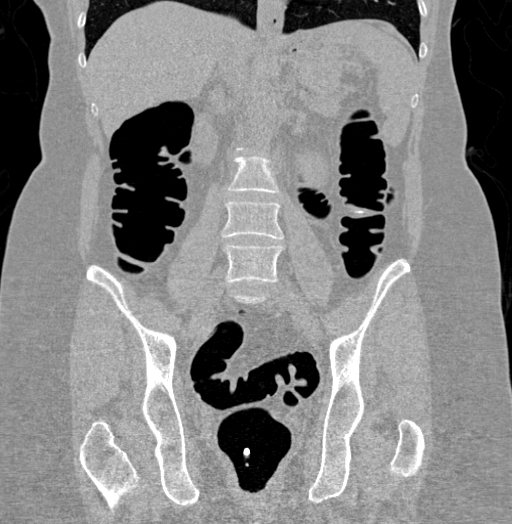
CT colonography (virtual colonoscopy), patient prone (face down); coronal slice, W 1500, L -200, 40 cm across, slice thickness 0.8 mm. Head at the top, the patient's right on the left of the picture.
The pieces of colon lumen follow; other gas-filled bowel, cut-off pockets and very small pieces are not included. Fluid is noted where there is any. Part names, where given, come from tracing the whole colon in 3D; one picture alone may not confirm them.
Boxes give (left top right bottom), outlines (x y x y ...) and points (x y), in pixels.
The open lumen of the colon shows in 9 places.
Stretch from the right colic (hepatic) flexure to the cecum-ascending junction, on the patient's right, at (110 102 193 261): 3.6 cm wide. Cecum-ascending junction, on the patient's right, at (119 259 142 271): 0.6 cm wide. Right colic (hepatic) flexure, on the patient's right, at (179 151 189 162): 0.6 cm wide. Sigmoid colon, across the midline, at outline (231 321 241 329 241 342 229 357 221 359 225 367 211 374 209 380 221 383 227 380 232 394 239 378 246 382 251 370 296 352 307 352 318 373 312 392 304 397 295 389 306 387 308 382 303 377 296 378 297 368 288 362 289 381 286 383 277 372 273 377 276 389 271 395 266 393 261 399 224 408 202 399 191 376 192 362 217 331 217 325): 2.1 cm wide. Rectum, near the midline, at outline (250 408 266 411 290 434 289 447 264 486 256 491 241 487 234 463 220 447 218 438 224 420 237 411): 4.5 cm wide, gas-filled; some tagged residue lies along the wall. Sigmoid colon, on the patient's left, at (284 392 297 404): 0.8 cm wide. Descending colon, on the patient's left, at (339 121 386 210): 3.2 cm wide. Descending colon near the sigmoid colon, on the patient's left, at outline (377 215 384 218 383 226 367 229 370 233 382 233 383 235 380 243 370 245 368 248 374 255 372 265 365 273 352 276 347 271 342 255 349 250 349 247 342 244 339 238 349 228 341 221 344 217 360 219): 2.2 cm wide. Descending colon near the left colic (splenic) flexure, on the patient's left, at (352 111 367 118): 0.5 cm wide.